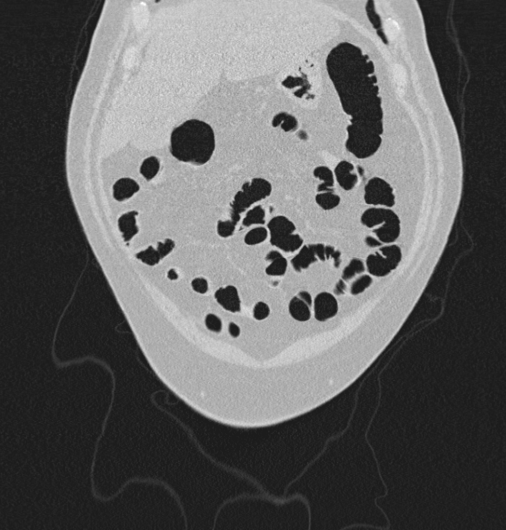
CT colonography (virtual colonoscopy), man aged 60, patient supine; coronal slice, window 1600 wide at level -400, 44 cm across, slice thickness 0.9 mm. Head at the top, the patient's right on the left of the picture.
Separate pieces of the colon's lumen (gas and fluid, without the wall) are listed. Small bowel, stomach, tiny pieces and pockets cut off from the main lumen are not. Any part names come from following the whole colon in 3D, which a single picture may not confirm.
Positions are pixels; a box gives two corners and an outline is an SVG path.
The open lumen of the colon shows in 4 places.
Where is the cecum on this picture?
On the patient's right, x1=206 y1=315 x2=220 y2=330, 1.1 cm wide, no fluid; near the midline, x1=230 y1=323 x2=238 y2=335, 0.8 cm wide, filled with gas.
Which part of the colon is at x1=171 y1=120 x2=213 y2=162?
Transverse colon, 3.2 cm wide, gas only.
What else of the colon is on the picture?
Left colic (splenic) flexure running into the transverse colon, on the patient's left, outline M343 43L358 48L362 56H367L365 61H371L373 71L366 75L375 77L372 85L377 87L375 95L379 99L382 129L378 134L380 142L371 154L363 157L355 155L346 145L353 116L344 110L328 72V55Z, 3.3 cm wide, gas only.